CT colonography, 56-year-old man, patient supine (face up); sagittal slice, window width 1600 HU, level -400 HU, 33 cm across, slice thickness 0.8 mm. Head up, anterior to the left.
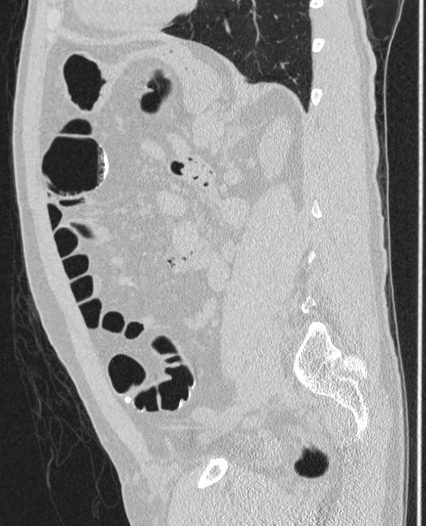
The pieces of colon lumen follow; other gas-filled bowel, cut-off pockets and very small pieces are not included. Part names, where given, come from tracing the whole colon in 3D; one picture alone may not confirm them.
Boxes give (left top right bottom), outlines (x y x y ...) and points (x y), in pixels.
The plane lies 4 cm left of the midline. Colon lumen: 8 pieces.
| Part | Place | Width | Content |
| --- | --- | --- | --- |
| transverse colon | (42 137 109 193) | 4.0 cm | a trace of fluid |
| transverse colon | (62 120 90 133) | 1.1 cm | gas-filled, no fluid |
| sigmoid colon | (109 355 144 392) | 2.3 cm | filled with gas |
| sigmoid colon | (135 387 157 410) | 1.1 cm | filled with gas |
| descending colon running into the left colic (splenic) flexure | outline (159 76 167 81 168 84 166 85 166 91 160 97 160 100 155 110 149 112 144 110 141 101 143 96 148 93 152 93 155 90 154 88 148 86 150 82 154 82 157 87 156 89 158 91 159 90 161 85 156 79) | 1.3 cm | filled with gas |
| sigmoid colon | (153 337 175 353) | 1.1 cm | gas only |
| sigmoid colon | outline (181 365 187 369 192 378 191 385 187 385 186 399 181 397 178 400 177 406 173 409 163 408 159 386 173 378 167 373 166 368 175 368) | 1.7 cm | gas-filled; some tagged residue lies along the wall |
| rectum | (295 449 327 476) | 1.7 cm | no fluid |